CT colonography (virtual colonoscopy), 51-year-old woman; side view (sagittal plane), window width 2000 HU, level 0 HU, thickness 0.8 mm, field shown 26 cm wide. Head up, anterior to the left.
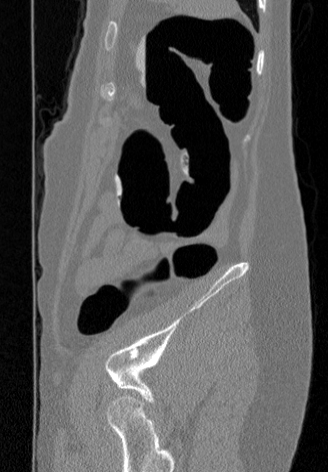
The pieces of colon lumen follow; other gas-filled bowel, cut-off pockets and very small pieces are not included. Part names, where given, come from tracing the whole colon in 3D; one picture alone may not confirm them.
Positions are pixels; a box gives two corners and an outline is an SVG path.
The fluid lies against the front wall of the bowel, so the patient is prone (lying on the front).
The plane lies 11 cm left of the midline. The open lumen of the colon shows in 4 places.
1. Sigmoid colon: outline M126 282L135 283L126 295L128 298L127 305L108 328L91 334L81 332L78 319L83 302L89 296L96 294L103 286H112L123 292L125 290L123 285Z; 2.7 cm wide; gas only.
2. Stretch from the descending colon to the transverse colon: outline M174 16L233 19L253 43L248 104L237 121L224 116L212 96L213 62L167 47L192 72L227 139V193L194 236L141 231L116 204L114 177L123 145L136 131L160 144L173 222L181 184L195 182L183 170L190 165L183 155L188 149L175 141V124L164 122L160 105L147 98L136 62L142 38Z; 4.1 cm wide; a little fluid, tagged (340 HU), up to 9 mm deep, fluid at x1=136 y1=36 x2=146 y2=85, x1=183 y1=167 x2=189 y2=173 and x1=114 y1=175 x2=122 y2=204.
3. Junction of the sigmoid and descending colon: outline M163 259H166L168 264V276L165 279L159 280L147 279L146 277L148 275L150 276L153 274L159 263Z; 1.1 cm wide; filled with gas.
4. Junction of the sigmoid and descending colon: x1=173 y1=245 x2=216 y2=277; 2.5 cm wide; filled with gas.